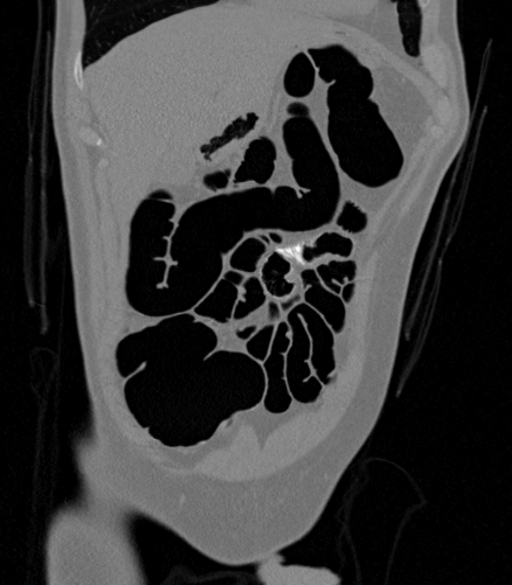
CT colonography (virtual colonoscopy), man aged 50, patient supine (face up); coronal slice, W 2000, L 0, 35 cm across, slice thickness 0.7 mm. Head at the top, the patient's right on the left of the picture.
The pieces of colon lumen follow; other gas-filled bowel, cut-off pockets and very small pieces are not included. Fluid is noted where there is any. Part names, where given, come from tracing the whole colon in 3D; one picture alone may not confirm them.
Boxes give (left top right bottom), outlines (x y x y ...) and points (x y), in pixels.
Colon lumen: 4 pieces.
| Part | Side | Place | Width |
| --- | --- | --- | --- |
| ascending colon near the cecum | on the patient's right | (117 314 264 445) | 5.9 cm |
| transverse colon | across the midline | outline (294 104 305 107 333 163 338 196 330 219 303 230 243 230 220 252 218 276 193 305 161 315 137 310 126 290 131 224 152 194 162 191 170 198 156 200 173 206 167 220 172 228 161 237 165 254 152 258 165 265 155 284 161 290 169 287 170 267 178 264 171 255 172 237 194 204 253 188 274 194 289 187 297 199 300 190 310 192 295 178 284 139 286 121 298 116 289 111) | 3.7 cm |
| transverse colon | on the patient's left | (284 53 314 96) | 2.0 cm |
| transverse colon | on the patient's left | outline (335 46 347 51 369 71 371 90 367 98 376 105 401 154 397 174 381 185 370 186 352 178 341 167 330 141 328 90 336 79 328 82 320 76 320 67 309 49) | 4.0 cm |